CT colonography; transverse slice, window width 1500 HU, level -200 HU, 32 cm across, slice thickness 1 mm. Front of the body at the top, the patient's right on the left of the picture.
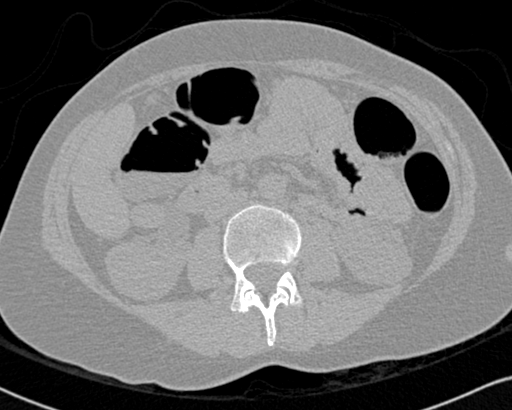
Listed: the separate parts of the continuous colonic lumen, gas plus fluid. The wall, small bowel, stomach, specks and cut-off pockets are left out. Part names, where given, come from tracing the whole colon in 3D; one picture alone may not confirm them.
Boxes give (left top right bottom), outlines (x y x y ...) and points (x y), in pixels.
Position: supine, as the fluid layers on the back side.
The slice lies about 4 cm above the iliac crests. The open lumen of the colon shows in 4 places.
1. Ascending colon near the hepatic flexure, on the patient's right: outline (172 113 186 117 208 137 208 143 204 138 201 140 207 150 204 159 202 162 197 157 194 159 197 168 193 185 173 194 132 200 120 185 122 161 146 127 152 135 158 134 155 121 166 118 179 128 187 125); 3.8 cm wide; 35% of it is fluid, untagged (20 HU), up to 21 mm deep, fluid at (120 168 196 201).
2. Transverse colon near the hepatic flexure, on the patient's right: (177 68 258 124); 3.2 cm wide; no fluid.
3. Transverse colon, on the patient's left: (354 98 414 154); 3.1 cm wide; filled with gas.
4. Descending colon, on the patient's left: (405 153 448 210); 2.5 cm wide; gas only.